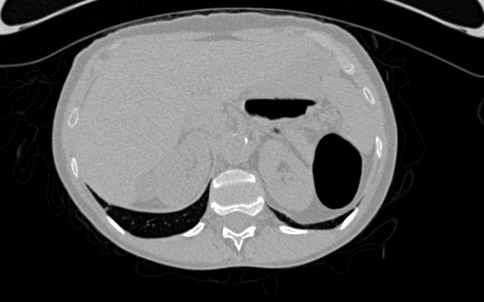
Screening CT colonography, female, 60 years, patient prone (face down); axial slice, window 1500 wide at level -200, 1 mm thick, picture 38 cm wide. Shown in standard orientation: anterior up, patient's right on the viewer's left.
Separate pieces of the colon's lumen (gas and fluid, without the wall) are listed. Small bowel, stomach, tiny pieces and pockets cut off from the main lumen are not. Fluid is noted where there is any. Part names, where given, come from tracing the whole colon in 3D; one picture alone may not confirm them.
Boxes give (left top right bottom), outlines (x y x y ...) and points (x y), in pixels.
Level: about 13 cm above the top of the iliac crests. One piece of colon lumen.
1. Left colic (splenic) flexure, on the patient's left: (313 134 360 208); 3.7 cm wide.
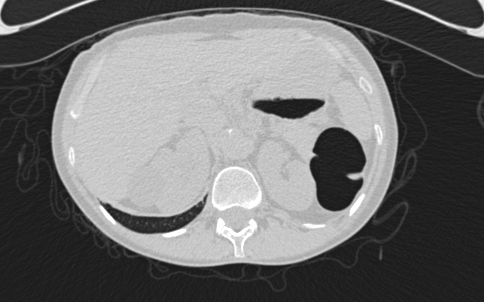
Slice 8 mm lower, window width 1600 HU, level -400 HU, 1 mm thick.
One piece of colon lumen.
1. Left colic (splenic) flexure, on the patient's left: (310 128 365 210); 3.4 cm wide.
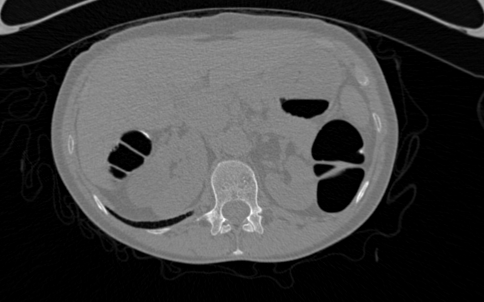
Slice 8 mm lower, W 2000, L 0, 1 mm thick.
5 separate pieces of colon lumen.
1. Hepatic flexure, on the patient's right: outline (119 144 140 156 142 158 142 162 130 170 126 170 110 162 109 156 119 147); 1.6 cm wide.
2. Hepatic flexure, on the patient's right: outline (135 131 142 134 149 140 150 149 147 154 144 154 122 139 122 137 125 134); 1.2 cm wide.
3. Left colic (splenic) flexure, on the patient's left: (312 120 363 163); 3.1 cm wide.
4. Left colic (splenic) flexure, on the patient's left: (314 164 332 174); 0.8 cm wide.
5. Left colic (splenic) flexure, on the patient's left: (317 168 363 211); 2.6 cm wide.